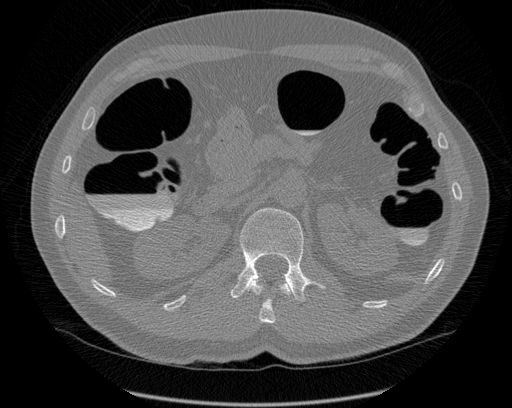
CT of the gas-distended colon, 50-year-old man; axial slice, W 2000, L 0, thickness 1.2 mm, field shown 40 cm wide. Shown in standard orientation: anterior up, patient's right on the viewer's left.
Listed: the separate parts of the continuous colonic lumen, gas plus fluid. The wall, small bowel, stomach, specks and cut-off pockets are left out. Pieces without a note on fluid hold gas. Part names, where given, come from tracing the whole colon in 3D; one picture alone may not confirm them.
In pixels: boxes by their left, top, right and bottom edges, outlines as x,y pairs in turn, points as (x, y).
The fluid lies against the posterior wall of the bowel, so the patient is supine (face up).
Height: about 13 cm above the top of the iliac crests. 6 separate pieces of colon lumen.
1. Colonic loop, on the patient's right: (l=84, t=152, r=161, b=232); 4.4 cm wide; 50% of it is fluid, tagged (360 HU), up to 32 mm deep, fluid at (l=84, t=192, r=158, b=232).
2. Colonic loop, on the patient's right: (l=96, t=78, r=190, b=150); 4.4 cm wide.
3. Colonic loop, on the patient's right: (l=163, t=169, r=179, b=182); 0.7 cm wide.
4. Colonic loop, on the patient's left: (l=278, t=71, r=344, b=134); 4.6 cm wide; 5% of it is fluid, tagged (350 HU), up to 5 mm deep, fluid at (l=294, t=129, r=319, b=134).
5. Colonic loop, on the patient's left: outline (386,103,397,105,425,131,426,138,439,157,438,163,430,167,434,170,433,177,414,184,399,184,399,173,410,169,400,167,398,160,417,142,409,141,392,154,382,150,386,137,377,141,372,138,371,127,379,108); 2.5 cm wide.
6. Colonic loop, on the patient's left: (l=381, t=190, r=441, b=245); 2.9 cm wide; 25% of it is fluid, tagged (240 HU), up to 16 mm deep, fluid at (l=390, t=225, r=427, b=245).